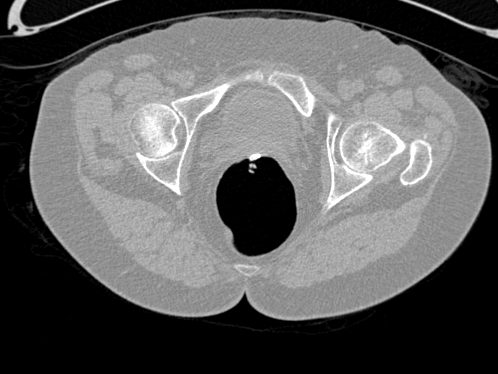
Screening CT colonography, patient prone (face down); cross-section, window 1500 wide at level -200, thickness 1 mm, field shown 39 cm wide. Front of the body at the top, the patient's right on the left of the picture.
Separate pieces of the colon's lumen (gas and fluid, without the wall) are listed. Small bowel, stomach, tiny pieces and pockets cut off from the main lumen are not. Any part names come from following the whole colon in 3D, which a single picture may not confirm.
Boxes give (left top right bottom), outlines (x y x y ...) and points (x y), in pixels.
Level: about 13 cm below the iliac crests. Colon lumen: one piece.
1. Rectum, near the midline: (217 154 295 255); 5.9 cm wide; under 5% fluid, tagged bright, near 720 HU, up to 6 mm deep, fluid at (250 154 263 161).